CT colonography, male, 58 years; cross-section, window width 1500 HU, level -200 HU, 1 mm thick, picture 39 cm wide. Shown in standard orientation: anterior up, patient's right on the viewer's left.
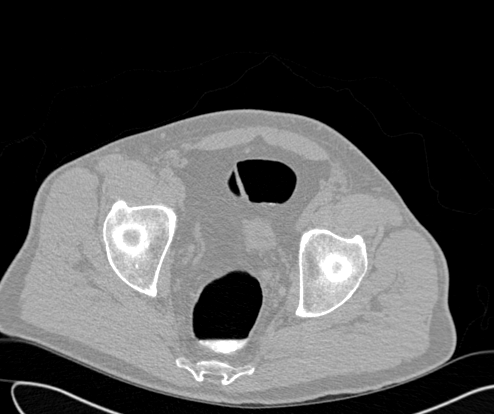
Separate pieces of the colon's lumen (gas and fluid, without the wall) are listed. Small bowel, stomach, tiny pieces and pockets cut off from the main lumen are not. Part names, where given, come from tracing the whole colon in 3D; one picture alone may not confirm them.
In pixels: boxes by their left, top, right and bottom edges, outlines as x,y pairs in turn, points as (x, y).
The fluid lies against the back wall of the bowel, so the patient is supine (lying on the back).
The slice lies about 13 cm below the iliac crests. 3 separate pieces of colon lumen.
Rectum at (l=193, t=272, r=261, b=352): 4.7 cm wide, 15% of it is fluid, tagged bright, near 670 HU, up to 12 mm deep, fluid at (l=197, t=338, r=246, b=352). Sigmoid colon, near the midline, at (l=229, t=172, r=238, b=194): 0.6 cm wide, filled with gas. Sigmoid colon, near the midline, at (l=237, t=160, r=295, b=202): 3.2 cm wide, gas-filled, no fluid.